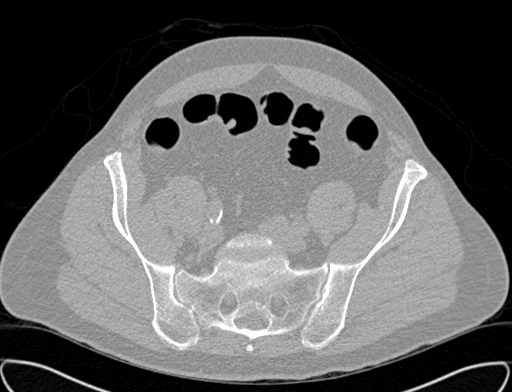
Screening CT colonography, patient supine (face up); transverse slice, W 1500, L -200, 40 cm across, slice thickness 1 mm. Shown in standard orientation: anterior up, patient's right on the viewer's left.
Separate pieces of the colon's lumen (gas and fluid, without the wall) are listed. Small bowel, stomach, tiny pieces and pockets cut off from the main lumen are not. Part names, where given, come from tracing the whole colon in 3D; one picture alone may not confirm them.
Boxes give (left top right bottom), outlines (x y x y ...) and points (x y), in pixels.
Height: about 6 cm below the iliac crests. Colon lumen: 7 pieces.
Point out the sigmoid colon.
On the patient's right, (146 118 178 147), 2.1 cm wide, no fluid; on the patient's right, (183 95 215 122), 1.9 cm wide, filled with gas; near the midline, (218 93 256 134), 1.9 cm wide, filled with gas; near the midline, (264 93 292 124), 1.9 cm wide, gas only; on the patient's left, (289 133 318 167), 1.9 cm wide, gas-filled, no fluid; on the patient's left, (292 104 322 130), 1.6 cm wide, no fluid; on the patient's left, (347 116 377 149), 2.1 cm wide, gas only.